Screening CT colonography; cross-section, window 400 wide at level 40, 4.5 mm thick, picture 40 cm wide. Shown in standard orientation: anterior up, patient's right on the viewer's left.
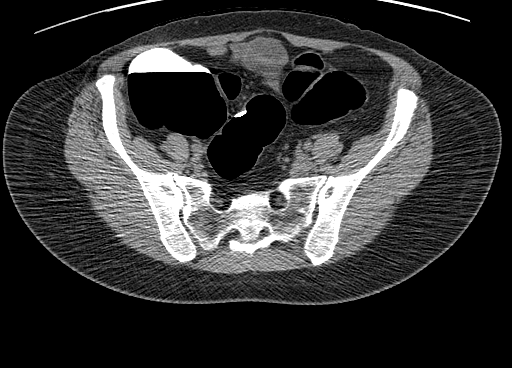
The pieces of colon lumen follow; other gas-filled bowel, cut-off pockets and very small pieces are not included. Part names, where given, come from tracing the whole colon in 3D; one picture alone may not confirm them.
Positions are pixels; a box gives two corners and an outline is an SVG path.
The fluid lies against the front wall of the bowel, so the patient is prone.
The slice lies about 6 cm below the iliac crests. 3 separate pieces of colon lumen.
1. Cecum, on the patient's right: x1=129 y1=49 x2=225 y2=137; 5.4 cm wide; fluid fills about 20%, contrast-tagged, about 1570 HU, up to 22 mm deep, fluid at x1=130 y1=49 x2=208 y2=76.
2. Sigmoid colon, near the midline: outline M264 96L277 101L283 109L282 127L271 141L260 146L248 168L232 177L221 175L209 156L211 144L224 134L225 126L233 118L247 113V106L253 99Z; 3.2 cm wide; gas, with bright residue at its wall.
3. Sigmoid colon, on the patient's left: outline M335 72L345 75L359 85L363 94L360 103L356 106L350 104L343 113L318 123L305 122L296 118L295 110L301 107L309 92L327 75Z; 3.0 cm wide; gas-filled, no fluid.